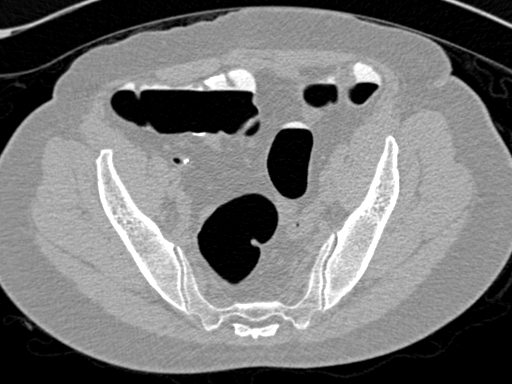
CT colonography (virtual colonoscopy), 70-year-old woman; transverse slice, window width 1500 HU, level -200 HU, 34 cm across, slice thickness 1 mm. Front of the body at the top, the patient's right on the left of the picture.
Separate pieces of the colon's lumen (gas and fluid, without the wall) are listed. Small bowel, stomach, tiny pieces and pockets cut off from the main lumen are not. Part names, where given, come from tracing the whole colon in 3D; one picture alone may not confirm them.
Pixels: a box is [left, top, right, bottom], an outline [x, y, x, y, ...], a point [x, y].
Position: prone (face down), as the fluid layers on the front side.
Height: about 7 cm below the iliac crests. The open lumen of the colon shows in 5 places.
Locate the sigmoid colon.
Near the midline, outline [251, 194, 260, 195, 273, 205, 276, 225, 264, 242, 254, 237, 249, 240, 259, 251, 256, 263, 245, 276, 231, 282, 202, 254, 198, 234, 219, 207], 3.4 cm wide, gas-filled, no fluid; near the midline, [268, 122, 312, 198], 2.6 cm wide, about 5% fluid, tagged (450 HU), up to 6 mm deep, fluid at [283, 122, 308, 130]; on the patient's left, [304, 76, 338, 106], 1.5 cm wide, about 25% fluid, near 190 HU, up to 7 mm deep, fluid at [315, 76, 338, 86]; on the patient's left, [350, 63, 380, 103], 1.6 cm wide, fluid fills about 55%, contrast-tagged, about 480 HU, up to 15 mm deep, fluid at [354, 63, 380, 85].
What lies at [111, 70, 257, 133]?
Stretch from the ascending colon to the cecum, 3.6 cm wide, 25% of it is fluid, tagged bright, near 470 HU, fluid at [121, 70, 255, 92].